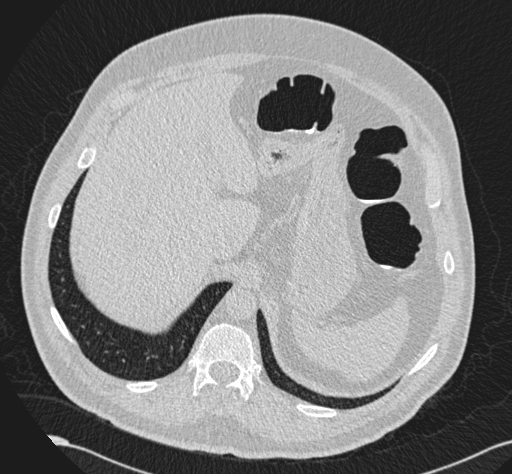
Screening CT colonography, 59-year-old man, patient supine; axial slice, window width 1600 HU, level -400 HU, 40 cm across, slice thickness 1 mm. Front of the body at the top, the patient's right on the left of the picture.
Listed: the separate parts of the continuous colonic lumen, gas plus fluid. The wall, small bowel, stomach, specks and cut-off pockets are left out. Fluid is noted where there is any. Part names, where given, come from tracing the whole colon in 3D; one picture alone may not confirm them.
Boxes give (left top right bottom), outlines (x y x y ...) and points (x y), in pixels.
Level: about 14 cm above the iliac crests. Colon lumen: 3 pieces.
1. Transverse colon, on the patient's left: (257 75 333 130); 3.4 cm wide; gas-filled; some tagged residue lies along the wall.
2. Splenic flexure running into the transverse colon, on the patient's left: (347 126 406 198); 3.2 cm wide; gas, with bright residue at its wall.
3. Descending colon running into the splenic flexure, on the patient's left: (361 202 420 267); 3.8 cm wide; gas, with bright residue at its wall.
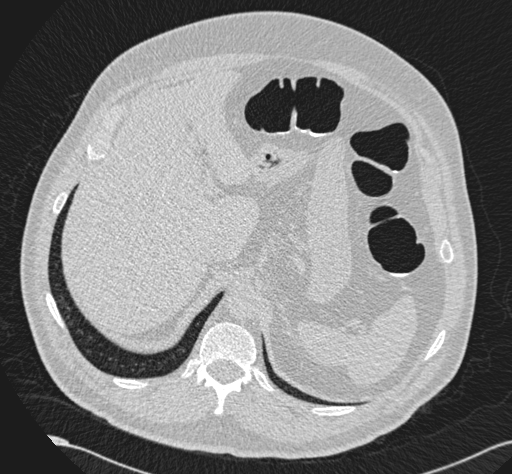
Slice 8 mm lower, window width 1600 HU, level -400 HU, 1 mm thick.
Colon lumen: 5 pieces.
1. Transverse colon, on the patient's left: (245 77 342 132); 3.2 cm wide; gas-filled; some tagged residue lies along the wall.
2. Transverse colon near the splenic flexure, on the patient's left: (350 123 408 169); 2.8 cm wide.
3. Splenic flexure, on the patient's left: (352 161 391 195); 2.1 cm wide.
4. Descending colon near the splenic flexure, on the patient's left: (368 218 424 276); 3.5 cm wide.
5. Splenic flexure, on the patient's left: outline (384 206 390 207 396 213 384 219 371 222 370 217 372 212 377 208); 1.0 cm wide.
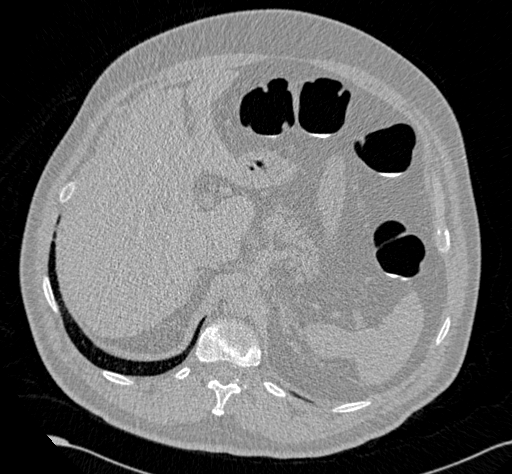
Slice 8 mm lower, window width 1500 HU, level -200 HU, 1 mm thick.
5 separate pieces of colon lumen.
1. Transverse colon, on the patient's left: (240 79 293 137); 3.1 cm wide.
2. Transverse colon, on the patient's left: (299 78 349 132); 3.4 cm wide; gas-filled; some tagged residue lies along the wall.
3. Transverse colon near the splenic flexure, on the patient's left: (355 124 414 176); 3.5 cm wide; 5% of it is fluid, tagged bright, near 870 HU, up to 4 mm deep, fluid at (380 172 400 176).
4. Descending colon running into the splenic flexure, on the patient's left: outline (388 221 394 221 399 223 403 226 404 230 395 235 394 237 385 240 379 245 376 245 374 234 382 224); 1.3 cm wide.
5. Descending colon near the splenic flexure, on the patient's left: (377 235 424 280); 3.0 cm wide; fluid fills about 5%, contrast-tagged, about 480 HU, fluid at (387 273 408 280).